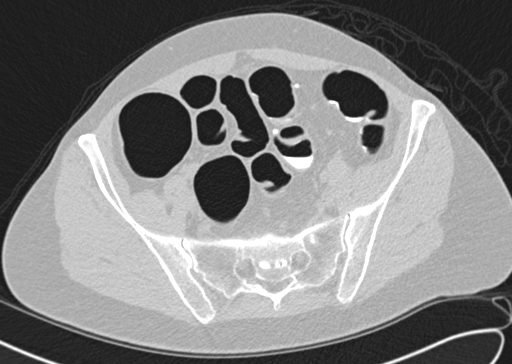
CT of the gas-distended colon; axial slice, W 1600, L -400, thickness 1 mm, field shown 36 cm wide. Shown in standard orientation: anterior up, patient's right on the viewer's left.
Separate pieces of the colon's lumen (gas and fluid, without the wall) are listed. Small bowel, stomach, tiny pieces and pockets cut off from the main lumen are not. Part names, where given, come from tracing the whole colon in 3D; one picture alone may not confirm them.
Positions are pixels; a box gives two corners and an outline is an SVG path.
The fluid lies against the posterior wall of the bowel, so the patient is supine (face up).
Height: about 6 cm below the top of the iliac crests. 8 separate pieces of colon lumen.
1. Cecum, on the patient's right: x1=119 y1=93 x2=190 y2=176; 4.9 cm wide; gas-filled, no fluid.
2. Sigmoid colon near the rectum, on the patient's right: x1=194 y1=156 x2=248 y2=221; 3.8 cm wide; gas-filled, no fluid.
3. Sigmoid colon, near the midline: x1=249 y1=67 x2=293 y2=116; 2.4 cm wide; gas-filled, no fluid.
4. Sigmoid colon, near the midline: outline M266 153L272 155L278 162L281 169L290 176L286 183L272 190L269 189L275 186L273 181L268 179L259 181L253 176L252 173L253 161Z; 1.8 cm wide; no fluid.
5. Sigmoid colon, on the patient's left: outline M276 139L281 144L287 147H293L302 141H308L311 156L309 164L304 168H298L292 165L284 158V155L275 143Z; 1.7 cm wide; fluid fills about 40%, contrast-tagged, about 840 HU, up to 11 mm deep, fluid at x1=284 y1=154 x2=311 y2=168.
6. Sigmoid colon, near the midline: x1=281 y1=126 x2=302 y2=137; 0.7 cm wide; gas-filled, no fluid.
7. Sigmoid colon near the descending colon, on the patient's left: x1=323 y1=71 x2=386 y2=118; 2.7 cm wide; gas-filled; some tagged residue lies along the wall.
8. Junction of the sigmoid and descending colon, on the patient's left: x1=363 y1=125 x2=382 y2=149; 1.2 cm wide; gas-filled, no fluid.